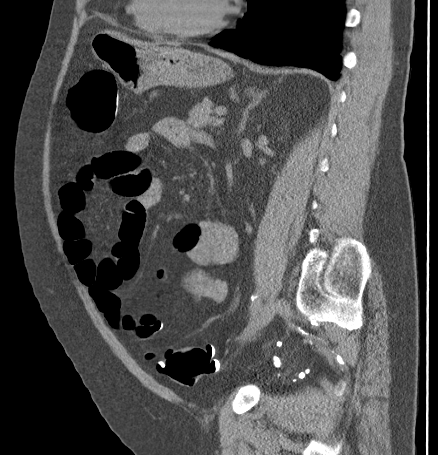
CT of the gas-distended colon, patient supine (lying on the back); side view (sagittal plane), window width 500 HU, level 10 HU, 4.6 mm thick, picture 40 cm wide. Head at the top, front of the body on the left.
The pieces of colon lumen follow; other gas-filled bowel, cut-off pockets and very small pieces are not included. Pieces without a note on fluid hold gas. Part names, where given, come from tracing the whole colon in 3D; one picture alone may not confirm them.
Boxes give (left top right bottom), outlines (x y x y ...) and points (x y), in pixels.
The plane lies 4 cm left of the midline. The open lumen of the colon shows in 5 places.
Transverse colon at (67 71 118 130): 4.0 cm wide. Sigmoid colon at (123 318 130 328): 0.6 cm wide. Sigmoid colon at (139 322 160 335): 0.7 cm wide. Sigmoid colon at (143 316 153 323): 0.7 cm wide. Sigmoid colon at outline (208 345 210 346 211 353 208 360 210 362 206 365 209 367 212 362 216 360 219 363 218 369 211 371 203 370 191 374 186 377 186 383 184 383 179 376 171 376 159 369 163 370 170 357 175 354 177 354 178 359 188 356 195 349 202 350 206 354 208 352): 1.9 cm wide, about 5% fluid, contrast-tagged, about 920 HU, up to 6 mm deep, fluid at (214 361 219 369).